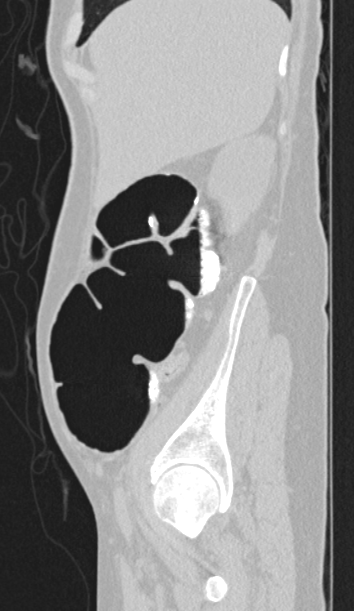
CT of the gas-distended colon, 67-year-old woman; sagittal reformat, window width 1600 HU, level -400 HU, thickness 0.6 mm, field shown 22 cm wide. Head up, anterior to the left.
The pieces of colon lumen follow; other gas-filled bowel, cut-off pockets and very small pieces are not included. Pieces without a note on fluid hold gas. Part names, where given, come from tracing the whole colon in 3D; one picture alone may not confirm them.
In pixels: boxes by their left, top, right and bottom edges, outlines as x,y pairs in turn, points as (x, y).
Position: supine (face up), as the fluid layers on the back side.
The plane lies 8 cm right of the midline. The open lumen of the colon shows in 3 places.
Stretch from the ascending colon to the cecum at outline (193,229,217,255,218,280,204,294,193,294,179,280,166,281,192,306,163,359,131,357,132,364,155,374,155,402,122,448,93,448,70,430,60,408,57,391,63,383,54,377,50,356,60,309,79,284,98,309,103,307,87,280,104,267,126,275,112,265,114,251,153,241,170,257,171,242): 5.4 cm wide, fluid fills about 5%, contrast-tagged, about 660 HU, up to 14 mm deep, fluid at (l=197, t=233, r=219, b=294), (l=184, t=299, r=192, b=319) and (l=147, t=370, r=158, b=405). Transverse colon at (l=92, t=237, r=103, b=258): 0.6 cm wide. Transverse colon running into the hepatic flexure at outline (153,175,176,175,186,180,195,189,198,199,192,202,179,225,169,234,160,234,158,219,151,212,146,220,148,236,111,246,97,227,101,210,138,180): 2.7 cm wide, gas-filled; some tagged residue lies along the wall.